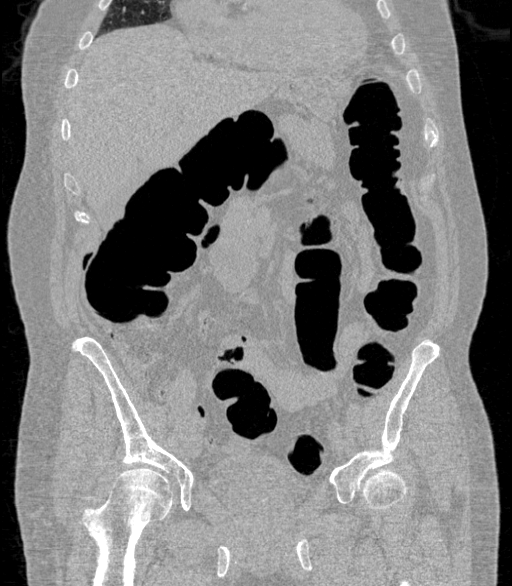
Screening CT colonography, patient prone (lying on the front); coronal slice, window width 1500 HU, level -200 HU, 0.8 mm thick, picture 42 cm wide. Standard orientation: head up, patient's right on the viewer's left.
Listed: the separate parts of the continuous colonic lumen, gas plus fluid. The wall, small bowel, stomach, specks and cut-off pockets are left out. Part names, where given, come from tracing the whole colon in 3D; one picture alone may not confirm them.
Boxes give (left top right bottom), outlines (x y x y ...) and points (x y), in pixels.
Colon lumen: 8 pieces.
Stretch from the hepatic flexure to the cecum, on the patient's right, at outline (249 110 264 114 270 121 273 131 269 141 279 139 286 158 257 188 247 186 246 173 238 189 226 186 228 195 220 204 197 200 207 218 198 234 185 233 195 245 192 263 182 270 167 270 169 279 164 285 140 287 164 293 167 302 163 311 155 316 138 313 121 322 101 315 88 299 86 275 108 233 124 218 132 196 161 170 173 168 181 174 179 162 200 139 223 120 230 118 236 122): 5.7 cm wide, filled with gas. Sigmoid colon, near the midline, at outline (228 370 250 374 253 381 258 382 266 391 269 398 268 408 274 411 276 417 271 430 254 438 234 431 227 410 239 397 221 399 213 388 216 375): 3.2 cm wide, no fluid. Sigmoid colon, on the patient's left, at outline (303 436 309 436 322 448 318 449 319 464 308 474 297 470 288 457 293 453 299 438): 2.2 cm wide, gas-filled, no fluid. Transverse colon, on the patient's left, at (295 249 340 370): 3.5 cm wide, gas only. Transverse colon, on the patient's left, at (301 216 330 244): 1.8 cm wide, gas-filled, no fluid. Splenic flexure running into the transverse colon, on the patient's left, at outline (374 83 387 85 400 119 399 129 389 131 397 138 392 147 399 152 395 158 399 167 391 176 396 178 393 188 405 197 413 219 414 233 405 244 420 255 417 267 407 272 383 263 382 248 362 202 369 189 362 186 362 179 352 175 349 164 352 150 359 147 351 143 349 130 360 123 347 123 343 115 357 90): 3.6 cm wide, no fluid. Junction of the sigmoid and descending colon, on the patient's left, at (353 343 393 387): 2.3 cm wide, no fluid. Transverse colon, on the patient's left, at (364 280 416 331): 3.1 cm wide, no fluid.